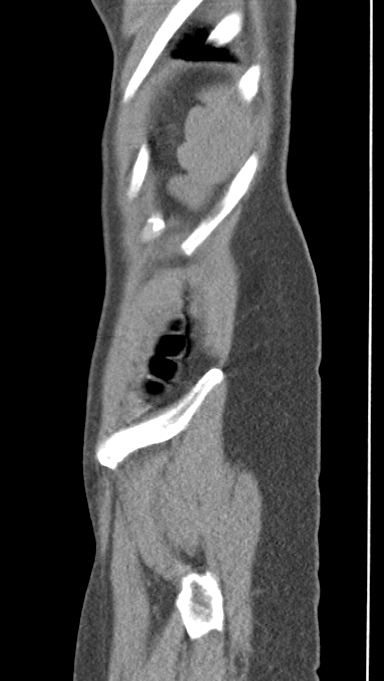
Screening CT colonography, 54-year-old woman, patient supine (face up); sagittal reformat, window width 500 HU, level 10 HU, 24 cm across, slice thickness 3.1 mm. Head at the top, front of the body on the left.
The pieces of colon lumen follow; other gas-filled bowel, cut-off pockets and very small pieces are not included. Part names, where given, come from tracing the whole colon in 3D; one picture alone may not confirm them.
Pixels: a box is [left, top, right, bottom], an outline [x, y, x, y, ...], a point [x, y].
The plane lies 12 cm left of the midline. The open lumen of the colon shows in one place.
1. Colon: [156, 359, 171, 375]; 0.7 cm wide; filled with gas.